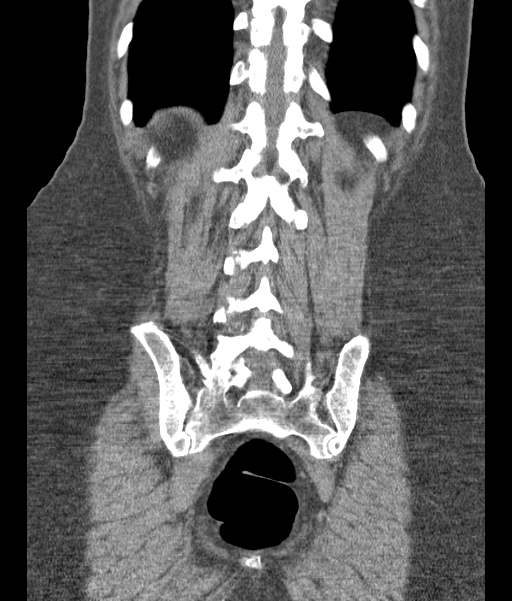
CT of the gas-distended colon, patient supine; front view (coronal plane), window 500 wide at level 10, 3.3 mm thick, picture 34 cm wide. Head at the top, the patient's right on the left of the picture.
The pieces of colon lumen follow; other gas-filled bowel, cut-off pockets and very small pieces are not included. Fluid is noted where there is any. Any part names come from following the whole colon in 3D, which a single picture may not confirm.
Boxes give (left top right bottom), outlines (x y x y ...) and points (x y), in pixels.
One piece of colon lumen.
1. Rectum near the sigmoid colon, near the midline: (209 443 296 547); 4.3 cm wide.